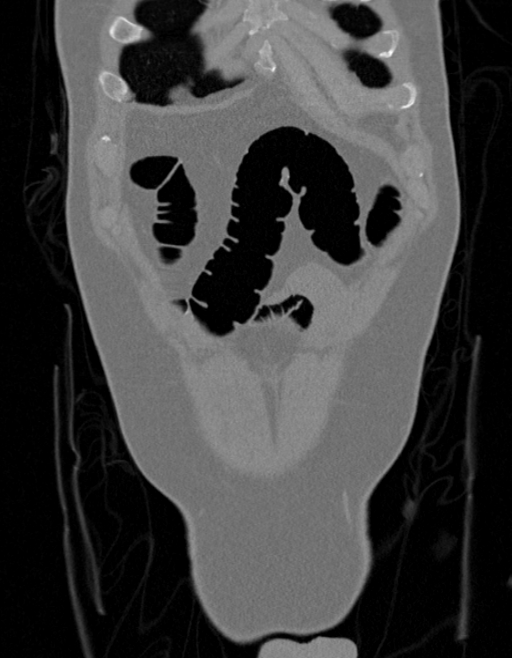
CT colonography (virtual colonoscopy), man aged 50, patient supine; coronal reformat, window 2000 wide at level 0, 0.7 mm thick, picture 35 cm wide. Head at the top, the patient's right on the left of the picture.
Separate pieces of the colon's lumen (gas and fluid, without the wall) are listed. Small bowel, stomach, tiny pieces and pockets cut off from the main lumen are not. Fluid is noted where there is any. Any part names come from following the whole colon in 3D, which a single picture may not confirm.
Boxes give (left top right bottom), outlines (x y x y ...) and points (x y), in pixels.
Colon lumen: 5 pieces.
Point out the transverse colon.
Transverse colon running into the hepatic flexure, on the patient's right, outline (180 164 194 193 194 205 191 208 195 212 196 221 193 223 193 235 185 244 161 242 154 234 154 224 173 222 160 219 158 216 168 213 169 209 158 208 172 204 170 201 160 201 158 192), 1.8 cm wide; on the patient's right, (161 247 178 259), 0.8 cm wide; across the midline, outline (280 127 326 141 346 165 358 207 352 223 358 226 360 253 345 264 314 243 315 229 306 228 299 214 307 187 294 191 283 166 277 184 291 195 291 205 275 217 283 229 278 248 264 254 271 263 269 278 253 289 259 296 251 315 242 323 233 319 232 329 218 334 194 314 190 300 205 309 208 304 192 291 203 272 213 273 206 265 214 253 220 247 232 250 225 239 239 242 228 233 230 220 240 221 232 214 232 206 240 206 232 199 237 173 252 143), 3.6 cm wide; on the patient's left, outline (386 186 392 187 398 193 397 196 393 197 398 201 399 208 394 208 392 211 399 219 386 232 385 236 378 243 374 244 369 240 367 235 367 220 378 194 381 192 381 188), 1.8 cm wide.
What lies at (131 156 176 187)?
Hepatic flexure, 2.0 cm wide.